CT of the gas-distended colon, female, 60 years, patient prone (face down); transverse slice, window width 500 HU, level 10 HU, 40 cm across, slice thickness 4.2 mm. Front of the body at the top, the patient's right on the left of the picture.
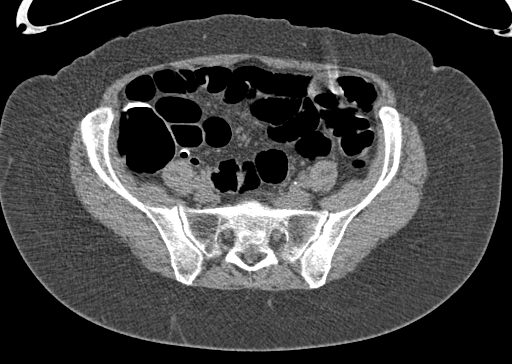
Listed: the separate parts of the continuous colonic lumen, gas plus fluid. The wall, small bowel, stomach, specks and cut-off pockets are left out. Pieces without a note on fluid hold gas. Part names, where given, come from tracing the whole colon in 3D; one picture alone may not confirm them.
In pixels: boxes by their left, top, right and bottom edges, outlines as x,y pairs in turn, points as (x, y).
The slice lies about 4 cm below the iliac crests. 2 separate pieces of colon lumen.
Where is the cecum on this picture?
On the patient's right, (l=119, t=103, r=173, b=171), 3.6 cm wide, a little fluid, contrast-tagged, about 770 HU, up to 5 mm deep, fluid at (l=131, t=103, r=143, b=108).
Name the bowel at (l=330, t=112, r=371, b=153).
Sigmoid-descending junction, 1.6 cm wide.